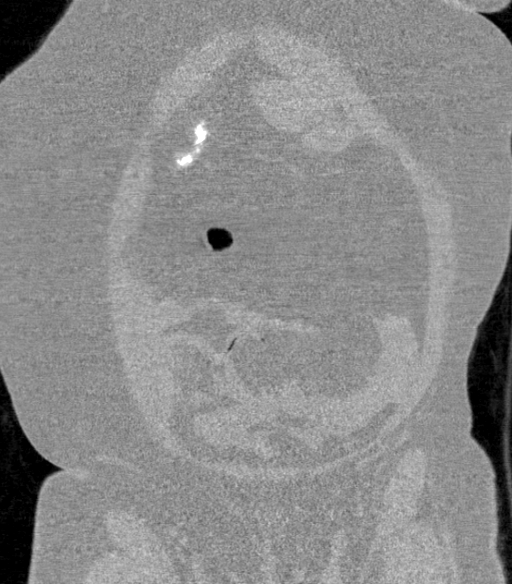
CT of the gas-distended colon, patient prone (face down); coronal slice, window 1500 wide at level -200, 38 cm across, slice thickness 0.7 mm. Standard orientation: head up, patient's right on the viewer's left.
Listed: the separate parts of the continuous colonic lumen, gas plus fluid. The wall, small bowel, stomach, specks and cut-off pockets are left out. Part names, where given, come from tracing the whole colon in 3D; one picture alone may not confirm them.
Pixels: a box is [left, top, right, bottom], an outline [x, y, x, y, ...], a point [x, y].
Colon lumen: 3 pieces.
1. Transverse colon, on the patient's right: [178, 155, 191, 165]; 0.5 cm wide; filled with fluid, tagged bright, near 790 HU.
2. Transverse colon, on the patient's right: [195, 125, 207, 144]; 0.8 cm wide; fluid-filled, almost no gas, contrast-tagged, about 910 HU.
3. Transverse colon, on the patient's right: [208, 229, 231, 249]; 1.3 cm wide; filled with gas.